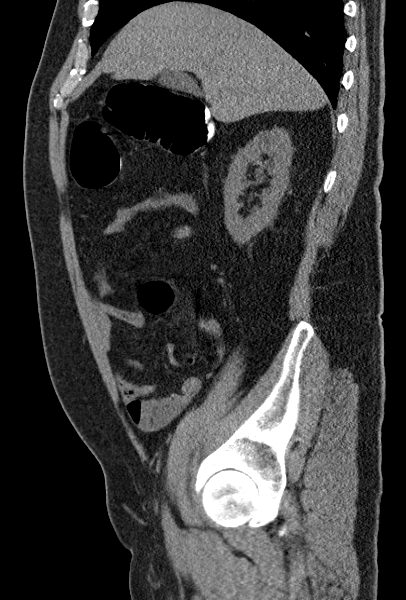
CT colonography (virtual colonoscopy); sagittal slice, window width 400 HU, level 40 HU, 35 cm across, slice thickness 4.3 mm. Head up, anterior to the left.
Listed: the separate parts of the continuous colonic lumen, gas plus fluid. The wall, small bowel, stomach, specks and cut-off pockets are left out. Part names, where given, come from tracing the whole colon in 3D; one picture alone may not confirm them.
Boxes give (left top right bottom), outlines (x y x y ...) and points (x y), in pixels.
The fluid lies against the back wall of the bowel, so the patient is supine.
The plane lies 8 cm right of the midline. The open lumen of the colon shows in 3 places.
| Part | Place | Width | Content |
| --- | --- | --- | --- |
| transverse colon | (71 123 118 186) | 4.0 cm | filled with gas |
| hepatic flexure running into the ascending colon | outline (130 84 166 90 173 95 174 102 179 97 199 102 209 112 212 135 190 152 183 153 172 151 174 142 168 140 165 144 161 134 152 140 150 135 147 137 147 129 140 138 135 129 130 133 120 129 106 115 114 113 107 98 116 86) | 3.9 cm | about 5% fluid, contrast-tagged, about 370 HU, up to 9 mm deep, fluid at (203 109 213 140) |
| cecum | (140 282 169 310) | 2.3 cm | gas only |